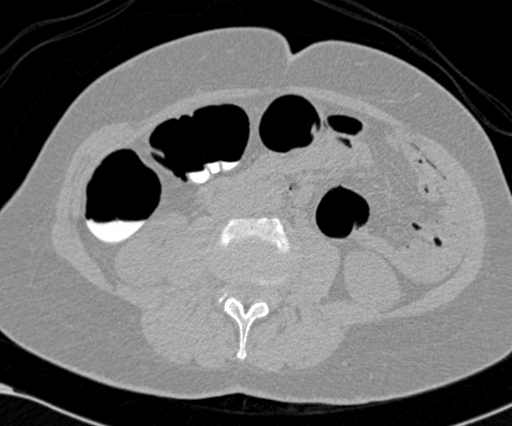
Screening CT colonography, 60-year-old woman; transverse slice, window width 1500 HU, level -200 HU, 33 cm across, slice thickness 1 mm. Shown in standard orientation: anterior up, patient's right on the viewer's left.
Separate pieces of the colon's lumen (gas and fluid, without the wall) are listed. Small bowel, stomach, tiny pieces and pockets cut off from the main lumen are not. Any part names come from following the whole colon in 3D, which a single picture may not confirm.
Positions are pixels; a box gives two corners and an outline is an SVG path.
Position: supine (lying on the back), as the fluid layers on the posterior side.
Level: about 4 cm above the iliac crests. Colon lumen: 4 pieces.
1. Ascending colon near the right colic (hepatic) flexure, on the patient's right: x1=86 y1=150 x2=160 y2=242; 4.3 cm wide; fluid fills about 20%, tagged bright, near 590 HU, up to 17 mm deep, fluid at x1=87 y1=217 x2=144 y2=242.
2. Transverse colon running into the right colic (hepatic) flexure, on the patient's right: x1=150 y1=105 x2=248 y2=182; 4.0 cm wide; fluid fills about 10%, tagged bright, near 690 HU, fluid at x1=189 y1=160 x2=238 y2=182.
3. Transverse colon, near the midline: x1=260 y1=95 x2=319 y2=151; 3.1 cm wide; gas only.
4. Descending colon, on the patient's left: x1=316 y1=186 x2=368 y2=236; 2.5 cm wide; no fluid.